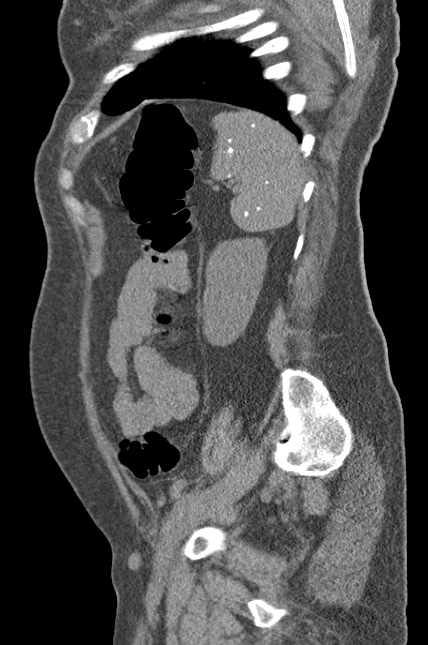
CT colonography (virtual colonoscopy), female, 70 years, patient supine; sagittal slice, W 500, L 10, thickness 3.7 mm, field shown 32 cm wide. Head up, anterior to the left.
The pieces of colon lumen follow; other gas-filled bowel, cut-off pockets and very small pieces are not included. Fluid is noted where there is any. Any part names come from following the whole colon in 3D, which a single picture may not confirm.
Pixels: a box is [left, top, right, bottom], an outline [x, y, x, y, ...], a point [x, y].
The plane lies 9 cm left of the midline. The open lumen of the colon shows in 2 places.
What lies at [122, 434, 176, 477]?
Sigmoid colon near the descending colon, 1.6 cm wide.
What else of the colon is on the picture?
Descending colon running into the splenic flexure, [121, 105, 195, 248], 4.2 cm wide.